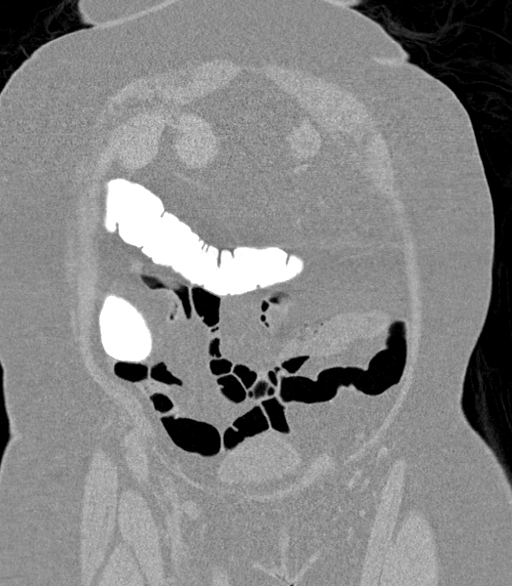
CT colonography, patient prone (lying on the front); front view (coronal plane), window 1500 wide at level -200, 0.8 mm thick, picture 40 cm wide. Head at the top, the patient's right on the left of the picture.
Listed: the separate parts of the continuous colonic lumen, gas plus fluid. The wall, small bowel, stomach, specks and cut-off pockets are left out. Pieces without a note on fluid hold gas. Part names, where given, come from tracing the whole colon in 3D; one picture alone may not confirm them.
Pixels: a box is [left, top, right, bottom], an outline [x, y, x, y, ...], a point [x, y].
3 separate pieces of colon lumen.
1. Colonic loop, across the midline: outline [115, 178, 144, 187, 159, 199, 165, 212, 185, 224, 204, 244, 218, 251, 276, 247, 301, 260, 300, 272, 290, 279, 243, 292, 215, 293, 192, 283, 170, 265, 157, 262, 139, 242, 126, 241, 116, 230, 109, 231, 105, 226, 106, 193, 98, 198, 92, 191]; 4.0 cm wide; fluid-filled, almost no gas, tagged bright, near 750 HU.
2. Colonic loop, on the patient's right: [99, 295, 151, 361]; 3.7 cm wide; fluid-filled, almost no gas, tagged (860 HU).
3. Colonic loop, on the patient's left: outline [396, 323, 402, 325, 405, 341, 404, 364, 397, 382, 378, 393, 366, 393, 350, 382, 347, 385, 339, 384, 328, 400, 308, 403, 283, 399, 281, 386, 284, 378, 304, 377, 316, 382, 321, 372, 333, 368, 367, 371, 376, 354, 389, 347, 387, 342]; 2.5 cm wide.